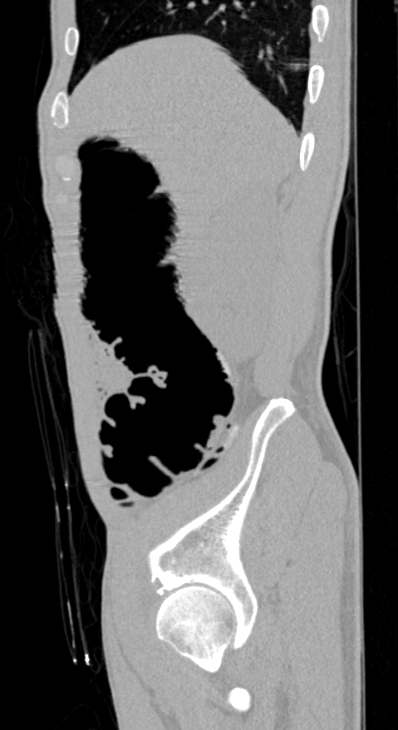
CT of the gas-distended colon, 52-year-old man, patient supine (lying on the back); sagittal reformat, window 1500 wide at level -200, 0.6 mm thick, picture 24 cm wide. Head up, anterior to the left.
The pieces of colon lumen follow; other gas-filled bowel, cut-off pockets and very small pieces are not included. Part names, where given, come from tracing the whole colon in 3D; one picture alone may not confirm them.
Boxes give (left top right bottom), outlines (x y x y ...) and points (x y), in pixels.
The plane lies 7 cm right of the midline. One piece of colon lumen.
Ascending colon near the cecum at outline (88 141 117 142 109 148 134 153 152 167 158 183 147 197 163 194 172 218 171 234 164 236 169 244 156 265 173 266 176 299 230 370 223 380 231 388 231 406 226 415 211 417 214 427 204 446 193 443 201 454 195 466 175 473 156 455 147 456 170 480 152 496 113 481 104 467 103 455 113 458 114 448 101 440 102 422 116 427 105 411 108 400 123 394 135 409 146 399 129 393 134 379 148 377 165 388 168 372 150 364 134 373 124 355 116 356 121 336 105 341 83 313 91 275 85 275 81 254 79 149): 5.1 cm wide, a little fluid, about 180 HU, fluid at (215 353 230 377).